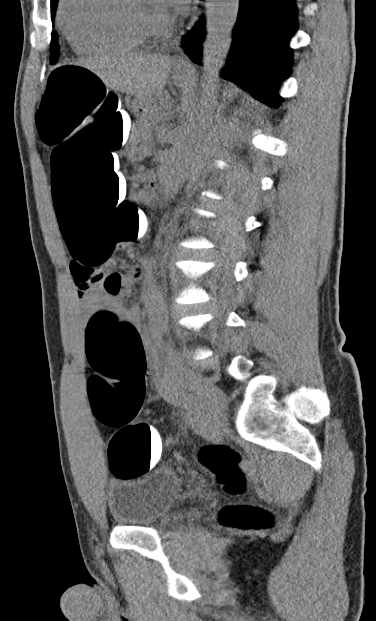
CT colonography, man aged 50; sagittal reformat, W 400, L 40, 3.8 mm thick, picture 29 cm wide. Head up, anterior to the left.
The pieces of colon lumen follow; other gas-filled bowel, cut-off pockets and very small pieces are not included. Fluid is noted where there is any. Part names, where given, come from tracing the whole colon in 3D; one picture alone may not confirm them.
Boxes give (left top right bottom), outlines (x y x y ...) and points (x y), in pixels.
Position: supine (face up), as the fluid layers on the posterior side.
The plane lies 3 cm left of the midline. Colon lumen: 6 pieces.
1. Transverse colon: outline (61 67 87 70 101 82 104 95 66 135 49 142 41 135 37 115 49 78); 3.8 cm wide.
2. Transverse colon: outline (110 94 120 102 129 121 124 143 108 150 116 154 117 170 124 181 123 198 113 207 117 209 126 202 140 210 145 228 134 238 117 240 103 261 89 264 74 256 61 229 52 191 52 154 99 121 95 116); 5.3 cm wide; about 10% fluid, tagged bright, near 930 HU, fluid at (114 105 129 144), (110 153 124 201) and (136 210 145 235).
3. Sigmoid colon: (86 313 145 425); 3.9 cm wide.
4. Sigmoid colon: (109 425 160 477); 3.6 cm wide; about 15% fluid, tagged (800 HU), up to 10 mm deep, fluid at (148 427 160 470).
5. Upper rectum or lowest sigmoid colon: outline (212 448 221 448 236 456 234 467 239 473 240 479 238 481 239 483 233 483 235 485 233 488 230 487 232 484 231 482 221 481 218 474 205 461 203 455 204 453 207 451 207 449); 1.8 cm wide.
6. Rectum near the sigmoid colon: (223 509 268 525); 1.3 cm wide.